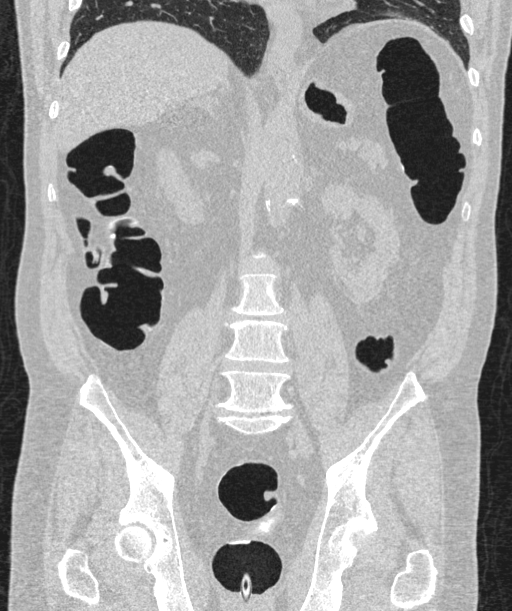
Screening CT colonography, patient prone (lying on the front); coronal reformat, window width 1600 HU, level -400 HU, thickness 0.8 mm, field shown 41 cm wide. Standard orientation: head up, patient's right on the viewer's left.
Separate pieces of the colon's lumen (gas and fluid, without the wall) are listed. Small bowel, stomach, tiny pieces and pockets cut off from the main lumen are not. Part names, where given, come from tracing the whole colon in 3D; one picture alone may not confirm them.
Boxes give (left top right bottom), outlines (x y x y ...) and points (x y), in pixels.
The open lumen of the colon shows in 8 places.
1. Right colic (hepatic) flexure running into the ascending colon, on the patient's right: (67 129 134 197); 2.9 cm wide; gas only.
2. Ascending colon, on the patient's right: outline (118 227 143 232 123 236 121 240 151 239 156 243 160 270 134 265 131 268 162 283 158 290 158 319 137 325 144 335 142 340 132 348 122 349 95 335 81 310 87 289 97 288 100 304 104 306 109 297 105 289 118 287 116 282 101 283 98 279 100 271 113 267); 3.7 cm wide; filled with gas.
3. Ascending colon near the right colic (hepatic) flexure, on the patient's right: (96 194 129 215); 1.4 cm wide; filled with gas.
4. Rectum, near the midline: (213 541 281 593); 2.6 cm wide; gas-filled; some tagged residue lies along the wall.
5. Rectosigmoid region, near the midline: (219 464 276 520); 3.5 cm wide; gas only.
6. Rectum, near the midline: (255 518 275 531); 0.8 cm wide; filled with fluid, tagged (430 HU).
7. Descending colon, on the patient's left: (356 336 392 370); 2.1 cm wide; filled with gas.
8. Descending colon running into the splenic flexure, on the patient's left: outline (401 38 416 40 434 65 438 75 437 97 451 126 450 135 458 143 457 153 464 160 464 166 457 170 462 179 453 206 439 223 426 221 416 208 411 189 419 180 405 172 388 126 387 111 394 105 383 95 382 74 386 70 377 69 377 58 388 42); 4.6 cm wide; filled with gas.